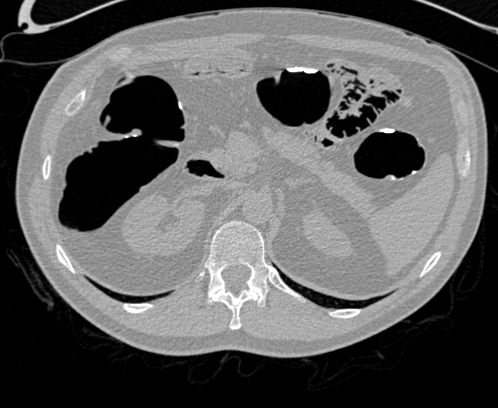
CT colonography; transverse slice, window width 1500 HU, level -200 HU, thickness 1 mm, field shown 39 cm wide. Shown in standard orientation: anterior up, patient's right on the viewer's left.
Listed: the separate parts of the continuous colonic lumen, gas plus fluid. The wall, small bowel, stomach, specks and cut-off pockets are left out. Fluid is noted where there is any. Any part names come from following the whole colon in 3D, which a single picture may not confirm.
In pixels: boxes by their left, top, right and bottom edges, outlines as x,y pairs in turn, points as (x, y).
Position: prone (lying on the front), as the fluid layers on the front side.
Level: about 14 cm above the top of the iliac crests. 3 separate pieces of colon lumen.
Transverse colon running into the hepatic flexure, on the patient's right, at outline (142,76,161,79,175,95,183,119,179,127,183,138,152,140,157,146,177,149,175,160,142,184,98,227,80,230,62,223,60,203,72,161,86,152,92,153,100,142,142,135,138,127,124,133,109,130,108,113,102,122,100,119,112,93): 4.8 cm wide, gas-filled; some tagged residue lies along the wall. Transverse colon, on the patient's left, at (l=257, t=67, r=329, b=125): 4.1 cm wide, 5% of it is fluid, contrast-tagged, about 1490 HU, up to 5 mm deep, fluid at (l=287, t=67, r=316, b=73). Descending colon, on the patient's left, at (l=354, t=128, r=423, b=177): 3.5 cm wide, under 5% fluid, tagged (1530 HU), up to 5 mm deep, fluid at (l=379, t=128, r=395, b=133).
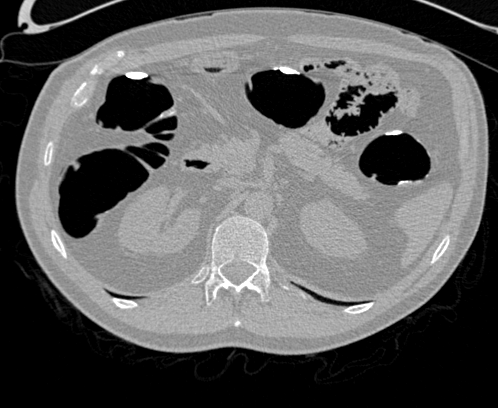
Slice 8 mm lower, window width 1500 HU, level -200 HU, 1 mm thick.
The open lumen of the colon shows in 6 places.
Hepatic flexure, on the patient's right, at outline (106,149,132,156,148,174,139,186,114,205,96,213,95,224,86,234,75,237,65,230,59,216,60,186,70,166,74,171,81,166,79,158): 4.2 cm wide. Transverse colon, on the patient's right, at (l=97, t=72, r=172, b=130): 4.0 cm wide, 5% of it is fluid, tagged (2800 HU), up to 6 mm deep, fluid at (l=125, t=72, r=148, b=79). Hepatic flexure, on the patient's right, at outline (151,143,161,144,166,147,168,151,167,155,159,151,155,152,158,156,164,159,163,162,157,167,153,167,141,157,127,149,128,147,146,149,147,148,145,145): 1.1 cm wide. Transverse colon near the hepatic flexure, on the patient's right, at outline (173,116,176,119,176,126,172,129,163,129,156,133,158,135,172,134,172,136,169,139,155,137,154,136,157,134,156,133,151,133,146,130,146,128,153,123): 0.9 cm wide. Transverse colon, on the patient's left, at (l=246, t=67, r=324, b=127): 4.2 cm wide, 5% of it is fluid, contrast-tagged, about 1930 HU, up to 6 mm deep, fluid at (l=275, t=67, r=300, b=74). Descending colon, on the patient's left, at (l=359, t=130, r=429, b=184): 3.8 cm wide, a little fluid, contrast-tagged, about 1010 HU, up to 5 mm deep, fluid at (l=385, t=130, r=403, b=135).
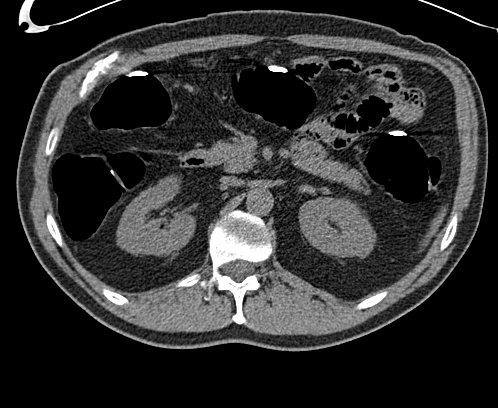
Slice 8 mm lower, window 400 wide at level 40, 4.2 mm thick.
The open lumen of the colon shows in 6 places.
Hepatic flexure, on the patient's right, at (l=53, t=156, r=119, b=238): 4.3 cm wide. Transverse colon, on the patient's right, at (l=92, t=71, r=169, b=128): 4.0 cm wide, a little fluid, tagged (940 HU), up to 5 mm deep, fluid at (l=128, t=71, r=147, b=77). Hepatic flexure, on the patient's right, at outline (124,155,129,155,139,160,141,162,142,169,138,177,132,184,128,186,126,185,123,178,110,160,111,157,118,157): 1.8 cm wide. Transverse colon, on the patient's left, at (l=236, t=66, r=313, b=127): 3.8 cm wide, under 5% fluid, tagged (2150 HU), up to 6 mm deep, fluid at (l=268, t=66, r=287, b=73). Descending colon, on the patient's left, at (l=368, t=131, r=426, b=198): 3.4 cm wide, under 5% fluid, contrast-tagged, about 1280 HU, up to 5 mm deep, fluid at (l=389, t=131, r=405, b=136). Descending colon, on the patient's left, at (l=431, t=160, r=438, b=182): 0.6 cm wide.